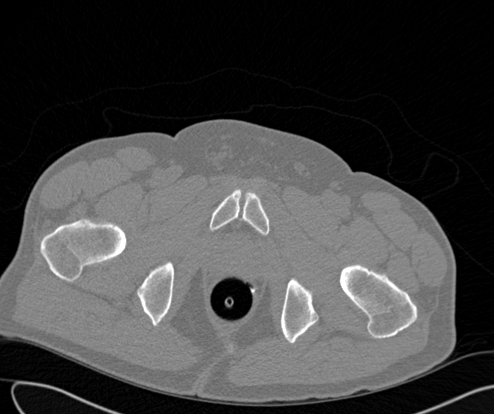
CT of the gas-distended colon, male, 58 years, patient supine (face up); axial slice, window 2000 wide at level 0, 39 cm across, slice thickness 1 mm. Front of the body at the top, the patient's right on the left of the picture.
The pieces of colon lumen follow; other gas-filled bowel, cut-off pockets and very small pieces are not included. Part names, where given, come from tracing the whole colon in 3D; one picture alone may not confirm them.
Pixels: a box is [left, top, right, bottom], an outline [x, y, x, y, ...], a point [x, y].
The slice lies about 18 cm below the top of the iliac crests. Colon lumen: one piece.
Rectum at [211, 279, 251, 319]: 3.1 cm wide, gas-filled, no fluid.